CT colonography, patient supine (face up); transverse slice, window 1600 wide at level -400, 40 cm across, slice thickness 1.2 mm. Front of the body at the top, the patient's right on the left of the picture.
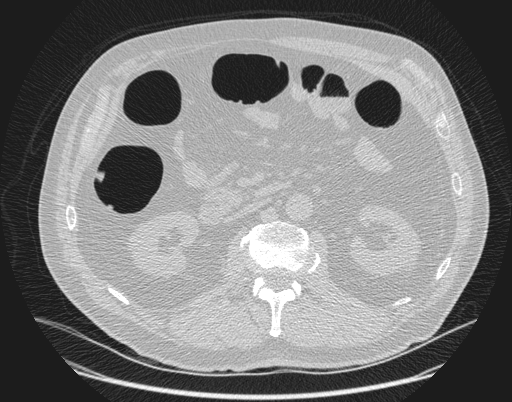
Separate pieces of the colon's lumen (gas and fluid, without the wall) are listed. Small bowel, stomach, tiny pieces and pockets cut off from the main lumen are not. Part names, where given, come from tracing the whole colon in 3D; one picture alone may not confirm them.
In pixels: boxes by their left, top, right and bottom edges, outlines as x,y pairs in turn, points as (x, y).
Height: about 8 cm above the iliac crests. Colon lumen: 4 pieces.
| Part | Side | Place | Width | Content |
| --- | --- | --- | --- | --- |
| ascending colon | on the patient's right | (l=94, t=146, r=162, b=212) | 4.3 cm | gas only |
| transverse colon | on the patient's right | (l=124, t=71, r=180, b=124) | 4.0 cm | gas-filled, no fluid |
| transverse colon | near the midline | (l=212, t=54, r=287, b=103) | 3.6 cm | no fluid |
| descending colon | on the patient's left | (l=355, t=81, r=400, b=126) | 3.2 cm | gas only |